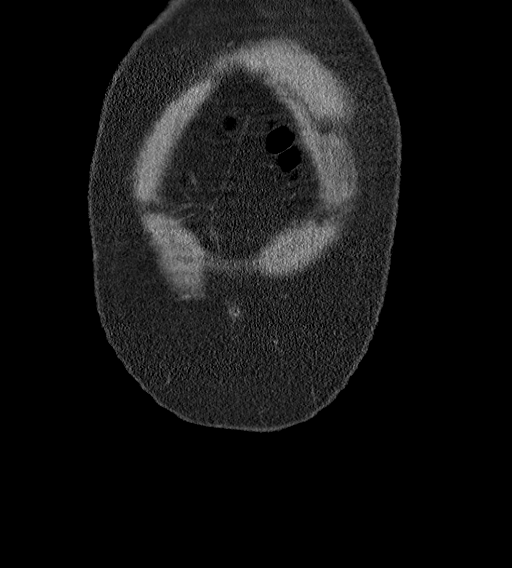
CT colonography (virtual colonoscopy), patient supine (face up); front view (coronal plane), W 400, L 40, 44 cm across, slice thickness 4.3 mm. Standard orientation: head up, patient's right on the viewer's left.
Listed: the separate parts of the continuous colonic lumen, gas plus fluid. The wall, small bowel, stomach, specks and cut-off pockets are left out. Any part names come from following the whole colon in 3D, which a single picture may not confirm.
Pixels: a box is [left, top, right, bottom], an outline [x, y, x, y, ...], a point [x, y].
Colon lumen: one piece.
Loop of colon, near the midline, at [272, 134, 286, 149]: 1.0 cm wide, gas-filled, no fluid.